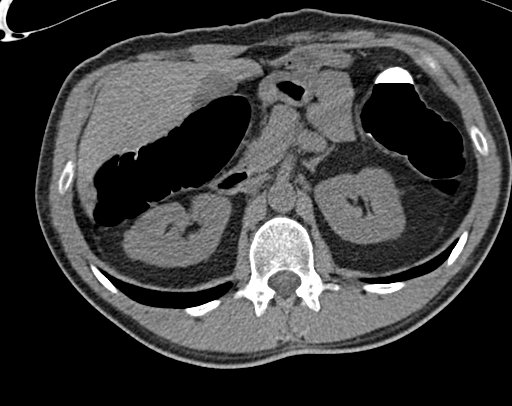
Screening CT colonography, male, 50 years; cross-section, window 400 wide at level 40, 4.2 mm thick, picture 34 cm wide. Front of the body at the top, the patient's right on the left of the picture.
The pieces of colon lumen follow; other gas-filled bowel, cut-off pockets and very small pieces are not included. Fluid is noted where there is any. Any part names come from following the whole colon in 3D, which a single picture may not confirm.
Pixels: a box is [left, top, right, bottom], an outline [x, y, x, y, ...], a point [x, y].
Position: prone (face down), as the fluid layers on the anterior side.
Level: about 12 cm above the iliac crests. Colon lumen: 3 pieces.
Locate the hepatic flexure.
On the patient's right, [95, 208, 117, 223], 0.6 cm wide; transverse colon running into the hepatic flexure, on the patient's right, outline [228, 97, 245, 101, 247, 123, 229, 157, 208, 179, 198, 185, 179, 183, 178, 188, 169, 187, 168, 193, 160, 198, 143, 198, 147, 207, 133, 215, 123, 216, 121, 209, 102, 201, 99, 175, 113, 159, 116, 158, 116, 170, 121, 159, 130, 153, 132, 161, 137, 162, 140, 150, 167, 138, 191, 116], 3.8 cm wide.
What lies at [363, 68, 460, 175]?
Splenic flexure running into the transverse colon, 3.7 cm wide, about 10% fluid, tagged bright, near 800 HU, up to 11 mm deep, fluid at [375, 68, 411, 84].